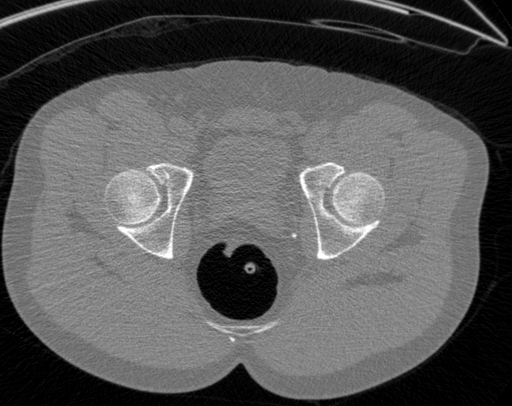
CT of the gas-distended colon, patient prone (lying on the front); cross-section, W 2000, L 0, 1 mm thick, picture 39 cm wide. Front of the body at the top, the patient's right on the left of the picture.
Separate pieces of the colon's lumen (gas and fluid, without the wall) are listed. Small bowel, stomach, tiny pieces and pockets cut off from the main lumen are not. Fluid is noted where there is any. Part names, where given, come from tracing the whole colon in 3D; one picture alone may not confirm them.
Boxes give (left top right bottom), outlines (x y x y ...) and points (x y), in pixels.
Height: about 12 cm below the iliac crests. Colon lumen: one piece.
Rectum, near the midline, at (197 244 276 319): 4.8 cm wide.